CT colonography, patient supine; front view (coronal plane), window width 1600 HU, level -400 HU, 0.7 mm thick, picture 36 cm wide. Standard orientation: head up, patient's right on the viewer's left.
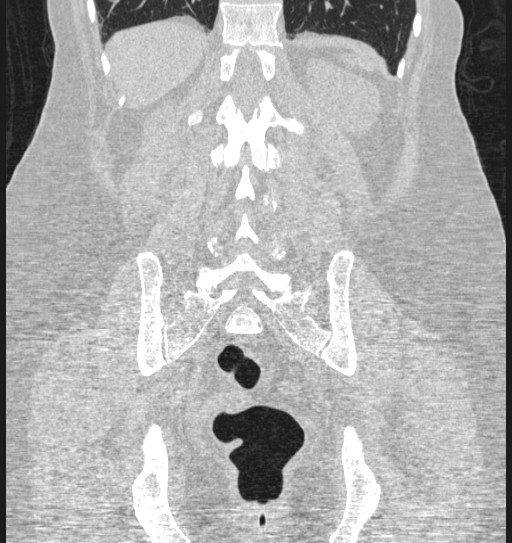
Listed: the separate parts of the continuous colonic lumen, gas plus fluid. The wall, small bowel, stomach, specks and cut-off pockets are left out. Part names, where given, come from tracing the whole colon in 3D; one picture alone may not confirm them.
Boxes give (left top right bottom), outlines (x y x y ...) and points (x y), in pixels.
Colon lumen: 2 pieces.
1. Rectum, near the midline: outline (254 406 288 414 303 433 301 445 280 469 280 492 265 502 245 499 240 492 240 470 230 454 243 444 243 439 236 436 223 441 213 430 220 414 232 416); 3.8 cm wide; gas only.
2. Sigmoid colon near the rectum, near the midline: outline (227 346 237 347 240 349 241 352 239 353 243 355 243 359 251 360 257 365 259 369 258 377 251 387 245 387 239 383 235 377 237 367 234 364 228 371 220 366 218 361 219 355); 1.6 cm wide; gas only.